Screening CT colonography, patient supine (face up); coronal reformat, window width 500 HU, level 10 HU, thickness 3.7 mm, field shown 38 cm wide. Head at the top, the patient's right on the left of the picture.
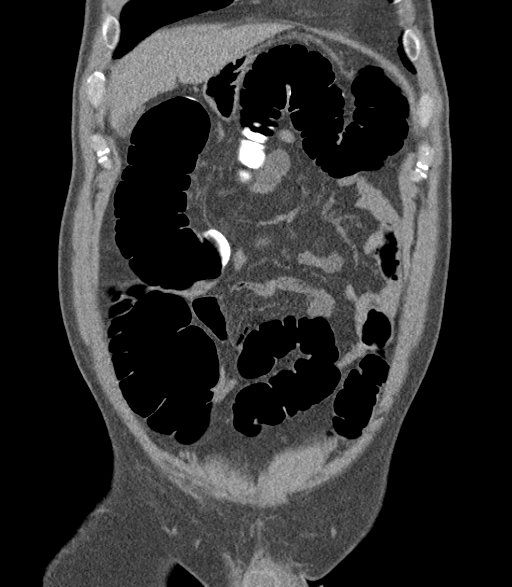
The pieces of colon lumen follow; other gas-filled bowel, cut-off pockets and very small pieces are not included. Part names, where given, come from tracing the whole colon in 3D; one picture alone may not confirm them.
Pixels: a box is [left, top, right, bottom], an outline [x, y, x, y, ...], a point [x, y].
5 separate pieces of colon lumen.
Cecum near the ascending colon, on the patient's right, at [110, 292, 217, 441]: 4.9 cm wide, gas-filled, no fluid. Transverse colon running into the hepatic flexure, on the patient's right, at outline [176, 98, 198, 103, 208, 121, 202, 147, 193, 154, 192, 169, 181, 173, 188, 177, 188, 185, 178, 191, 184, 194, 184, 209, 174, 213, 184, 215, 187, 223, 176, 229, 189, 229, 199, 244, 210, 244, 203, 234, 214, 230, 223, 236, 229, 252, 226, 261, 219, 262, 215, 277, 197, 278, 182, 287, 167, 287, 144, 279, 131, 265, 135, 256, 123, 254, 116, 237, 117, 222, 122, 218, 115, 212, 115, 195, 120, 183, 127, 182, 124, 171, 134, 166, 128, 159, 131, 146, 137, 145, 131, 140, 134, 129, 146, 113]: 4.7 cm wide, under 5% fluid, tagged (1000 HU), fluid at [203, 232, 229, 262]. Sigmoid colon, near the midline, at outline [289, 317, 294, 320, 296, 331, 303, 319, 321, 319, 327, 324, 336, 350, 331, 364, 339, 373, 338, 379, 329, 393, 305, 408, 298, 407, 292, 414, 283, 403, 280, 408, 284, 416, 277, 422, 260, 421, 254, 416, 248, 426, 257, 431, 246, 433, 235, 423, 234, 406, 239, 403, 240, 392, 256, 385, 273, 389, 273, 378, 283, 372, 296, 375, 296, 363, 313, 357, 312, 352, 302, 350, 300, 340, 295, 340, 282, 356, 271, 355, 273, 361, 266, 372, 247, 376, 241, 371, 240, 359, 248, 336, 259, 332, 262, 324, 273, 321, 285, 329]: 2.8 cm wide, gas only. Transverse colon near the splenic flexure, on the patient's left, at outline [284, 45, 301, 46, 305, 55, 315, 53, 328, 62, 333, 78, 325, 87, 338, 89, 342, 100, 341, 113, 332, 117, 341, 118, 337, 146, 352, 123, 366, 126, 355, 119, 357, 109, 379, 107, 357, 105, 355, 80, 383, 76, 405, 102, 404, 114, 395, 111, 406, 126, 400, 147, 392, 153, 385, 149, 377, 166, 331, 175, 304, 147, 307, 127, 293, 122, 292, 114, 301, 108, 289, 109, 292, 84, 286, 81, 283, 106, 268, 104, 278, 113, 269, 120, 274, 126, 265, 128, 270, 134, 259, 132, 267, 139, 258, 143, 261, 161, 245, 163, 242, 151, 252, 141, 243, 133, 246, 76, 261, 55]: 3.0 cm wide, 5% of it is fluid, tagged (1340 HU), fluid at [242, 126, 267, 166]. Sigmoid colon, on the patient's left, at outline [369, 355, 374, 355, 385, 363, 385, 376, 379, 384, 373, 382, 377, 391, 374, 393, 374, 402, 364, 426, 359, 429, 358, 434, 348, 435, 335, 427, 335, 418, 343, 421, 347, 419, 336, 412, 335, 402, 339, 392, 345, 389, 345, 382, 352, 371, 360, 377, 365, 374, 366, 371, 361, 363]: 2.5 cm wide, no fluid.